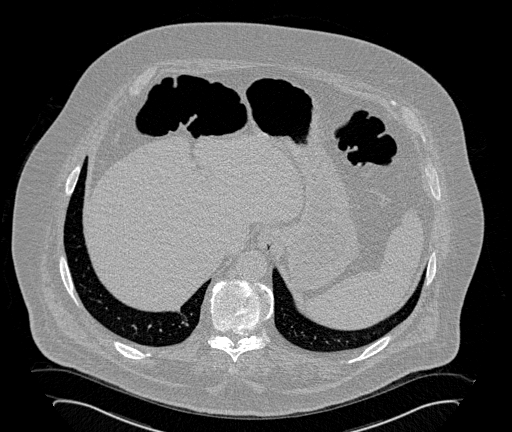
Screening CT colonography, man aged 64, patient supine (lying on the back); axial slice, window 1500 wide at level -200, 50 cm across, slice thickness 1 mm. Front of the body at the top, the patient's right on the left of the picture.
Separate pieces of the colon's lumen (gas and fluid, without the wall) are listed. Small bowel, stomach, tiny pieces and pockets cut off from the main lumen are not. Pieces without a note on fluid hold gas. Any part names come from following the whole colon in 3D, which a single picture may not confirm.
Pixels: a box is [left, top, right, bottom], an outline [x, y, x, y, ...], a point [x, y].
Level: about 20 cm above the iliac crests. The open lumen of the colon shows in 2 places.
1. Colon, on the patient's right: [136, 75, 246, 137]; 4.3 cm wide.
2. Colon, on the patient's left: outline [359, 111, 367, 113, 366, 119, 374, 117, 381, 121, 384, 129, 376, 135, 377, 138, 388, 135, 394, 141, 396, 148, 389, 162, 375, 163, 367, 160, 363, 164, 362, 161, 354, 164, 349, 160, 348, 153, 357, 151, 358, 146, 354, 144, 351, 147, 347, 144, 345, 149, 339, 148, 340, 137, 336, 136, 337, 131, 347, 125, 354, 113]; 2.8 cm wide.